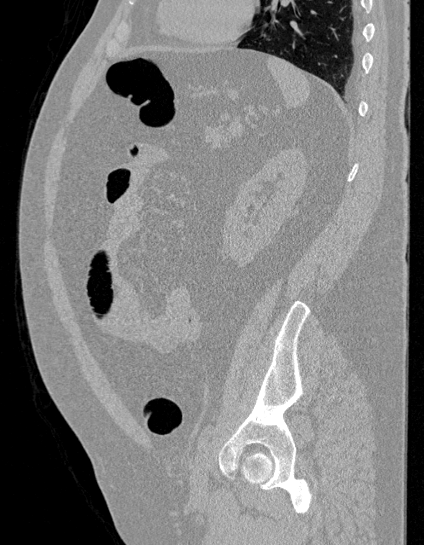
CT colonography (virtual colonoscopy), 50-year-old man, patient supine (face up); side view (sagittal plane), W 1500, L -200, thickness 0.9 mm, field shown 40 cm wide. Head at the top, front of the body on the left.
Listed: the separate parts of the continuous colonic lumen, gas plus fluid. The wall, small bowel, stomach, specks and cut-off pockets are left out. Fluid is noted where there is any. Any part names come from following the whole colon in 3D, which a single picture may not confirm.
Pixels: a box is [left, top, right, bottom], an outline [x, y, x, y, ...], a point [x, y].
The plane lies 7 cm left of the midline. 2 separate pieces of colon lumen.
| Part | Place | Width |
| --- | --- | --- |
| descending colon running into the left colic (splenic) flexure | outline [139, 58, 157, 67, 172, 90, 174, 112, 164, 124, 152, 126, 141, 120, 140, 109, 150, 99, 136, 104, 131, 100, 132, 94, 124, 96, 116, 93, 107, 82, 106, 76, 110, 67] | 3.5 cm |
| sigmoid colon | [145, 398, 181, 433] | 2.6 cm |